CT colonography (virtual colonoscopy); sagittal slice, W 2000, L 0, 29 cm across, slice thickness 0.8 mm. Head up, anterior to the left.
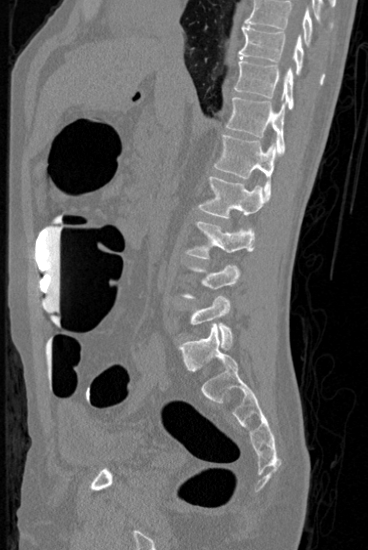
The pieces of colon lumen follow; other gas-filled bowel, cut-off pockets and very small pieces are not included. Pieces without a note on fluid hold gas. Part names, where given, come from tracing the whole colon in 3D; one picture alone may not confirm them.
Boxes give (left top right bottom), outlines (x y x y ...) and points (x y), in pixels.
The fluid lies against the anterior wall of the bowel, so the patient is prone (face down).
The plane lies 2 cm right of the midline. 6 separate pieces of colon lumen.
1. Colonic loop: (32 215 123 331); 5.4 cm wide; about 30% fluid, contrast-tagged, about 850 HU, up to 25 mm deep, fluid at (32 215 63 326).
2. Colonic loop: (47 119 120 194); 5.1 cm wide.
3. Colonic loop: (47 335 79 396); 2.6 cm wide; 15% of it is fluid, tagged bright, near 730 HU, up to 5 mm deep, fluid at (47 337 53 385).
4. Colonic loop: (90 366 128 407); 2.6 cm wide; gas, with bright residue at its wall.
5. Colonic loop: outline (173 401 182 401 191 406 229 438 238 449 238 457 230 462 216 462 192 454 163 423 163 409); 2.8 cm wide.
6. Rectum: (178 469 235 506); 2.9 cm wide.